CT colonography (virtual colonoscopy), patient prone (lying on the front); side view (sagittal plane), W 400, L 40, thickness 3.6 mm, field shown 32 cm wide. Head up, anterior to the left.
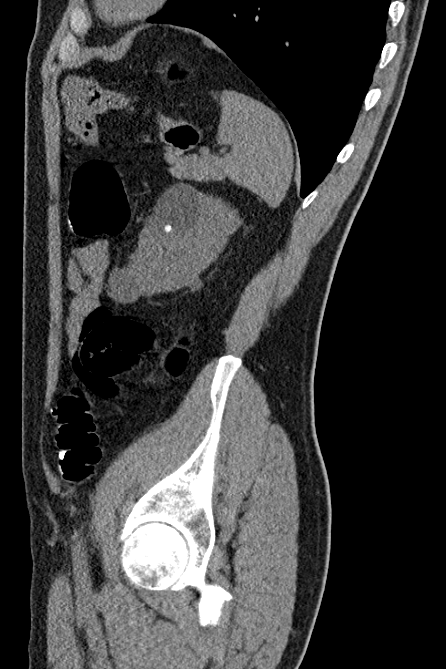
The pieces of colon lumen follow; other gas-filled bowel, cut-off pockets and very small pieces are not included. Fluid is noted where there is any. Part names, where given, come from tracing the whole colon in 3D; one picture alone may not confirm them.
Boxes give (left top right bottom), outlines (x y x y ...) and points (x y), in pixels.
The plane lies 8 cm left of the midline. 3 separate pieces of colon lumen.
Sigmoid colon at outline (66 398 81 400 84 403 86 408 82 413 90 416 89 422 93 425 92 429 85 431 85 434 95 436 97 441 90 448 99 451 95 462 82 463 83 467 89 467 90 470 75 479 65 476 62 465 65 455 74 449 72 446 59 445 57 439 61 433 60 429 73 422 72 420 60 421 59 418 60 403): 1.7 cm wide, gas-filled; some tagged residue lies along the wall. Transverse colon at (70 163 128 235): 3.9 cm wide. Descending colon near the sigmoid colon at (170 351 184 371): 0.8 cm wide.